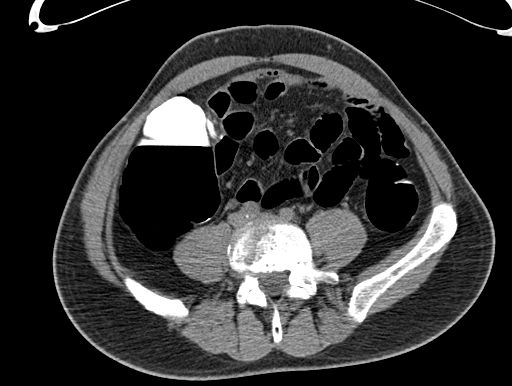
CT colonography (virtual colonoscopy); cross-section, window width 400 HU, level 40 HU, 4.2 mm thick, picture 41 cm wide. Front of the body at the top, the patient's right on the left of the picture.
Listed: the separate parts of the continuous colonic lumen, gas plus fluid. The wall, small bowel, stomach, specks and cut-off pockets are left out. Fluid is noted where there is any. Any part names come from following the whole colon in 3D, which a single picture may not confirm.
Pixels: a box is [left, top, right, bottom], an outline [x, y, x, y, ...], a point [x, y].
The fluid lies against the anterior wall of the bowel, so the patient is prone (lying on the front).
The slice lies about 2 cm below the top of the iliac crests. Colon lumen: 3 pieces.
1. Cecum near the ascending colon, on the patient's right: [121, 101, 218, 234]; 6.8 cm wide; about 25% fluid, contrast-tagged, about 720 HU, up to 38 mm deep, fluid at [137, 101, 209, 148].
2. Ascending colon near the cecum, on the patient's right: [140, 233, 170, 247]; 1.1 cm wide.
3. Junction of the sigmoid and descending colon, on the patient's left: [367, 162, 416, 230]; 3.5 cm wide; gas, with bright residue at its wall.
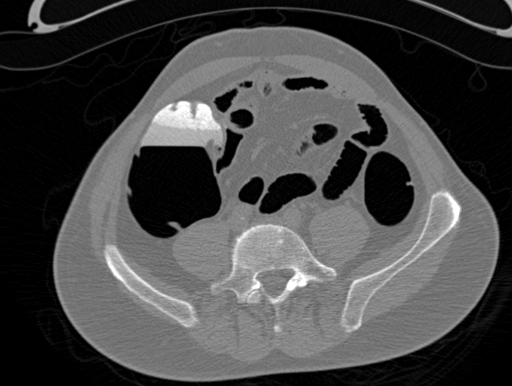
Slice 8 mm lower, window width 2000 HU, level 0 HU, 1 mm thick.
The open lumen of the colon shows in 2 places.
1. Cecum near the ascending colon, on the patient's right: [129, 103, 220, 237]; 6.5 cm wide; 25% of it is fluid, tagged (730 HU), up to 37 mm deep, fluid at [140, 103, 206, 148].
2. Junction of the sigmoid and descending colon, on the patient's left: [365, 152, 413, 224]; 3.6 cm wide.
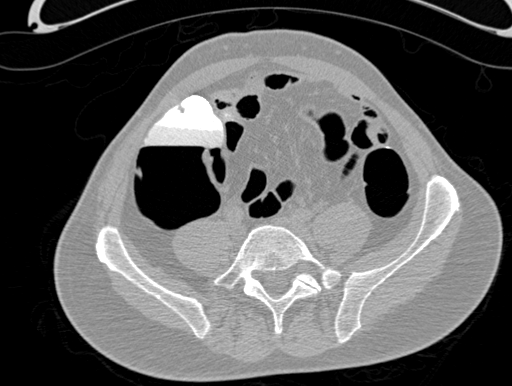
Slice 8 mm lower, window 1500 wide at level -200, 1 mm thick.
3 separate pieces of colon lumen.
1. Cecum near the ascending colon, on the patient's right: [135, 102, 224, 228]; 5.6 cm wide; about 35% fluid, tagged bright, near 750 HU, up to 39 mm deep, fluid at [141, 102, 221, 150].
2. Sigmoid colon, on the patient's left: [319, 114, 347, 160]; 1.7 cm wide.
3. Junction of the sigmoid and descending colon, on the patient's left: [364, 149, 407, 216]; 3.2 cm wide.